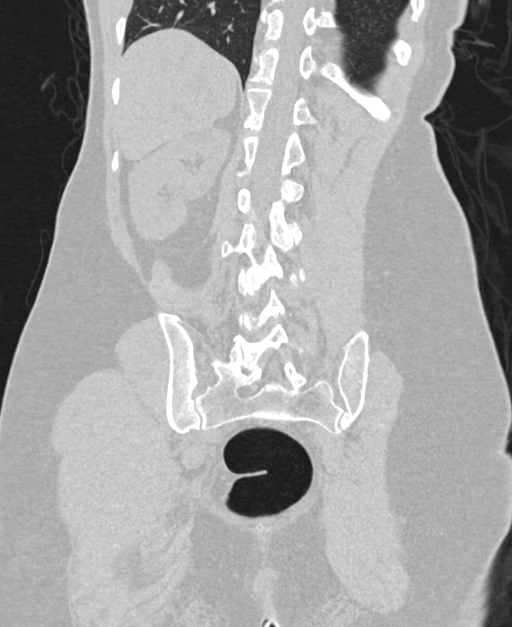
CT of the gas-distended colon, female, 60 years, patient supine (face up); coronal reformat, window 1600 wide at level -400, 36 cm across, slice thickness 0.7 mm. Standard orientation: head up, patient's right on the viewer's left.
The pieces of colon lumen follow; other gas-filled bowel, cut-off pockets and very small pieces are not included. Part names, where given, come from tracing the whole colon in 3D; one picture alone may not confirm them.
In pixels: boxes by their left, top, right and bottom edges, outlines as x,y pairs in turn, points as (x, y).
One piece of colon lumen.
1. Rectum near the sigmoid colon, near the midline: (l=224, t=429, r=311, b=516); 3.1 cm wide; filled with gas.